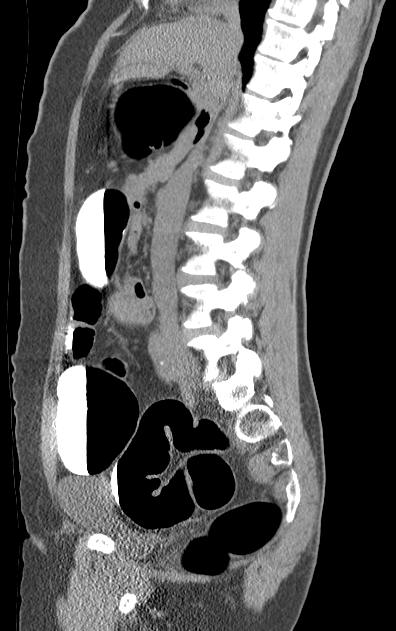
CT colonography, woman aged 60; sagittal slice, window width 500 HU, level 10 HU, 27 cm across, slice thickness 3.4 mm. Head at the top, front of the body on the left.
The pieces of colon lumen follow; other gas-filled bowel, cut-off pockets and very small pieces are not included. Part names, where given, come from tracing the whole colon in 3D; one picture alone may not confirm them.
Positions are pixels; a box gives two corners and an outline is an SVG path.
Patient prone: fluid settles along the front wall.
The plane lies 2 cm right of the midline. The open lumen of the colon shows in 6 places.
| Part | Place | Width | Content |
| --- | --- | --- | --- |
| cecum | x1=56 y1=369 x2=137 y2=474 | 5.4 cm | about 45% fluid, tagged bright, near 990 HU, up to 24 mm deep, fluid at x1=56 y1=369 x2=90 y2=474 |
| transverse colon | x1=76 y1=190 x2=127 y2=278 | 3.1 cm | about 65% fluid, tagged bright, near 1120 HU, up to 21 mm deep, fluid at x1=76 y1=190 x2=106 y2=278 |
| sigmoid colon | outline M168 400L179 402L188 412L192 429H198L201 421L212 423L225 442L221 448L181 449L176 446L172 427L164 423L168 459L162 470L143 477L147 481L158 479L149 492L156 498L179 474L192 509L172 524L147 527L116 502L113 471L134 440L146 412L158 402Z | 2.6 cm | a little fluid, tagged bright, near 980 HU, up to 5 mm deep, fluid at x1=112 y1=471 x2=119 y2=501 |
| transverse colon near the right colic (hepatic) flexure | x1=117 y1=87 x2=189 y2=154 | 3.7 cm | gas-filled, no fluid |
| rectum | outline M252 504L273 506L278 513L277 523L263 543L246 552H234L221 546L225 561L216 572H201L187 565V553L192 544L197 540L212 541V527L218 519Z | 3.0 cm | filled with gas |
| sigmoid colon | x1=188 y1=455 x2=233 y2=508 | 2.6 cm | gas-filled, no fluid |